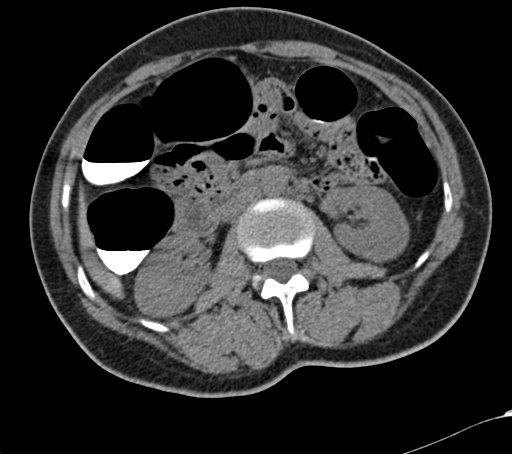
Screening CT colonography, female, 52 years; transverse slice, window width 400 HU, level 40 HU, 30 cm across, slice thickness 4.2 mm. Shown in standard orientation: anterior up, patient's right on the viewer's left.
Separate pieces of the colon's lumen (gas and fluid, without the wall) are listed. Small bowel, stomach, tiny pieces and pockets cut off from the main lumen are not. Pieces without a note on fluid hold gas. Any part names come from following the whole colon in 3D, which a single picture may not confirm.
Positions are pixels; a box gives two corners and an outline is an SVG path.
Patient supine: fluid settles along the back wall.
Level: about 7 cm above the iliac crests. Colon lumen: 6 pieces.
1. Loop of colon, on the patient's right: x1=84 y1=107 x2=151 y2=182; 3.5 cm wide; fluid fills about 30%, tagged bright, near 970 HU, up to 15 mm deep, fluid at x1=84 y1=158 x2=147 y2=182.
2. Loop of colon, on the patient's right: x1=89 y1=190 x2=171 y2=273; 3.8 cm wide; 20% of it is fluid, contrast-tagged, about 940 HU, up to 16 mm deep, fluid at x1=99 y1=247 x2=148 y2=273.
3. Loop of colon, on the patient's right: x1=150 y1=60 x2=249 y2=139; 4.4 cm wide.
4. Loop of colon, on the patient's left: x1=297 y1=68 x2=354 y2=118; 2.8 cm wide.
5. Loop of colon, on the patient's left: outline M391 109L403 111L413 121L415 125L414 128L408 132L391 134L365 126L363 128L365 135L372 144V150H367L360 140L359 123L367 114Z; 1.4 cm wide.
6. Loop of colon, on the patient's left: x1=381 y1=135 x2=434 y2=193; 2.5 cm wide.